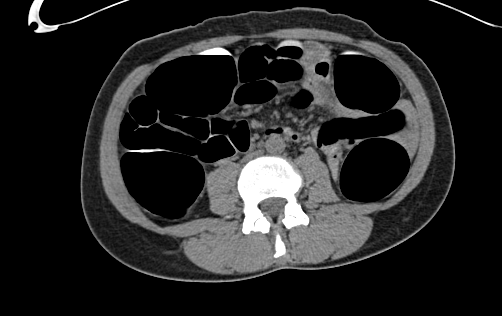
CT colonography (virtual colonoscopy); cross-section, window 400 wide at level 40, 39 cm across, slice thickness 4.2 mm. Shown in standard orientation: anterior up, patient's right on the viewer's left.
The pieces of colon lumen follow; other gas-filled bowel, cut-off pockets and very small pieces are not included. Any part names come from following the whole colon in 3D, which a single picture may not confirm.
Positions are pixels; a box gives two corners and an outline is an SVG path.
Position: prone (lying on the front), as the fluid layers on the anterior side.
Height: about 4 cm above the top of the iliac crests. 4 separate pieces of colon lumen.
Cecum-ascending junction, on the patient's right, at x1=122 y1=152 x2=203 y2=213: 4.6 cm wide, gas, with bright residue at its wall. Transverse colon, on the patient's right, at x1=147 y1=48 x2=235 y2=115: 4.4 cm wide, 5% of it is fluid, tagged bright, near 520 HU, up to 6 mm deep, fluid at x1=200 y1=48 x2=228 y2=55. Transverse colon, on the patient's left, at x1=335 y1=56 x2=398 y2=112: 3.8 cm wide, gas only. Descending colon, on the patient's left, at x1=341 y1=139 x2=408 y2=200: 4.3 cm wide, gas-filled, no fluid.